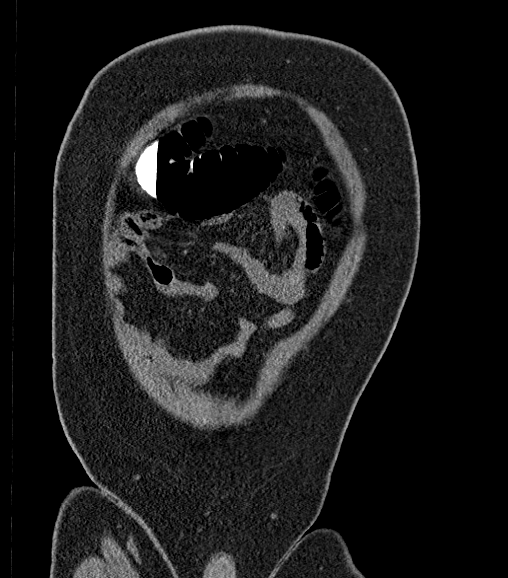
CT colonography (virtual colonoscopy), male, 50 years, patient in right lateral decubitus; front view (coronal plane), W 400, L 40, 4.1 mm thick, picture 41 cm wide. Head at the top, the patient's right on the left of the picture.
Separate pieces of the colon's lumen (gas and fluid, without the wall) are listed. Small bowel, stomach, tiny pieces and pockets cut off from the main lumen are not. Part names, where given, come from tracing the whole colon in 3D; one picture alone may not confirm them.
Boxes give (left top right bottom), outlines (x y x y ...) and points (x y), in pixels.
The open lumen of the colon shows in 5 places.
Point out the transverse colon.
On the patient's right, outline (173 134 181 137 189 151 186 155 181 151 180 159 170 156 167 164 187 162 186 177 195 174 194 161 200 161 203 154 216 151 222 163 221 150 225 146 231 147 236 156 239 147 265 152 274 177 271 179 267 173 268 182 263 188 227 211 199 218 184 216 157 195 159 144), 4.1 cm wide, filled with gas; on the patient's right, (182 122 203 147), 1.4 cm wide, filled with gas; near the midline, (270 151 280 168), 0.6 cm wide, no fluid; on the patient's left, (319 192 334 208), 1.1 cm wide, gas only.
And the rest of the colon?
Colonic loop, on the patient's right, (137 145 156 195), 1.5 cm wide, fluid-filled, almost no gas, tagged (900 HU).